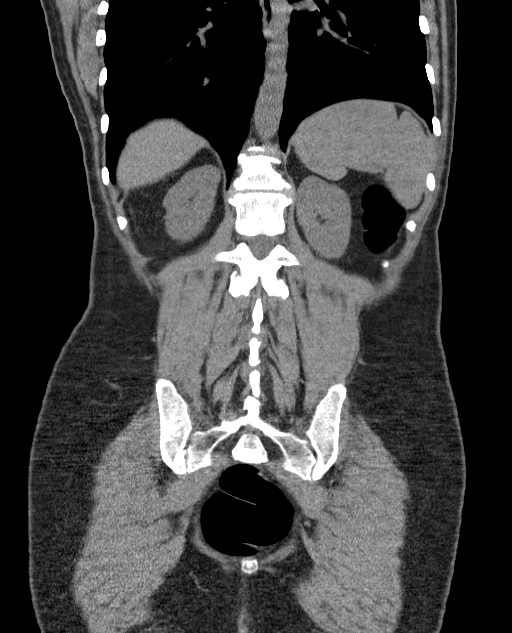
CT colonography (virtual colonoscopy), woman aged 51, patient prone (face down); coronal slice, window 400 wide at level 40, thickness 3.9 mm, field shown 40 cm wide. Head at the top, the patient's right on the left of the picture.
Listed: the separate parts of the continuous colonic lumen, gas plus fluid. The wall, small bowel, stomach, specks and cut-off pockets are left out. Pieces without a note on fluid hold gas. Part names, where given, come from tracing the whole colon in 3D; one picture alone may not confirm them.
Pixels: a box is [left, top, right, bottom], an outline [x, y, x, y, ...], a point [x, y].
2 separate pieces of colon lumen.
Rectum near the sigmoid colon, near the midline, at [203, 466, 290, 552]: 3.6 cm wide. Descending colon, on the patient's left, at [365, 189, 402, 246]: 2.5 cm wide.